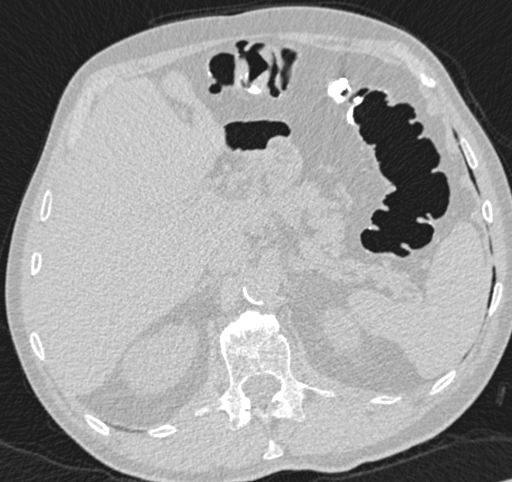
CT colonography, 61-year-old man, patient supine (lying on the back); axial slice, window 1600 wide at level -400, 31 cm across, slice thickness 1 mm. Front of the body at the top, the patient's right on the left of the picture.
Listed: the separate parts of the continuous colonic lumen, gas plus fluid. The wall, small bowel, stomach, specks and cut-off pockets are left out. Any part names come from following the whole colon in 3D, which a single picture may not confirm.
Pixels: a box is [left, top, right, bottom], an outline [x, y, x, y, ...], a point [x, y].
The slice lies about 9 cm above the iliac crests. 5 separate pieces of colon lumen.
Transverse colon, near the midline, at [210, 53, 233, 92]: 1.4 cm wide, gas only. Transverse colon, near the midline, at outline [240, 41, 246, 42, 242, 48, 244, 52, 247, 52, 255, 44, 262, 44, 256, 50, 256, 52, 266, 63, 267, 67, 251, 80, 249, 78, 249, 63, 244, 55, 241, 56, 241, 53, 239, 52, 239, 48, 237, 46, 237, 43]: 0.9 cm wide, no fluid. Transverse colon, near the midline, at [268, 62, 278, 96]: 0.4 cm wide, no fluid. Transverse colon, near the midline, at [281, 49, 294, 89]: 0.6 cm wide, gas only. Splenic flexure, on the patient's left, at outline [374, 91, 385, 95, 383, 100, 388, 107, 406, 104, 413, 109, 414, 117, 407, 122, 422, 126, 416, 138, 428, 139, 439, 157, 430, 172, 442, 173, 448, 188, 448, 201, 441, 215, 433, 217, 426, 212, 426, 218, 415, 218, 417, 223, 432, 228, 430, 240, 416, 248, 402, 241, 399, 246, 408, 252, 403, 256, 390, 250, 370, 250, 361, 239, 365, 230, 380, 229, 373, 223, 373, 214, 390, 209, 384, 200, 397, 189, 381, 171, 377, 145, 368, 143, 360, 133, 361, 125, 353, 122, 355, 107]: 3.0 cm wide, gas, with bright residue at its wall.